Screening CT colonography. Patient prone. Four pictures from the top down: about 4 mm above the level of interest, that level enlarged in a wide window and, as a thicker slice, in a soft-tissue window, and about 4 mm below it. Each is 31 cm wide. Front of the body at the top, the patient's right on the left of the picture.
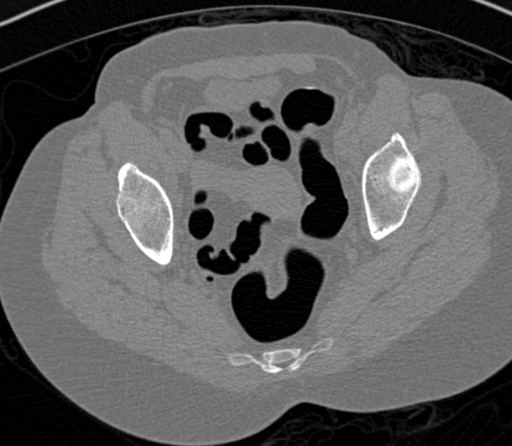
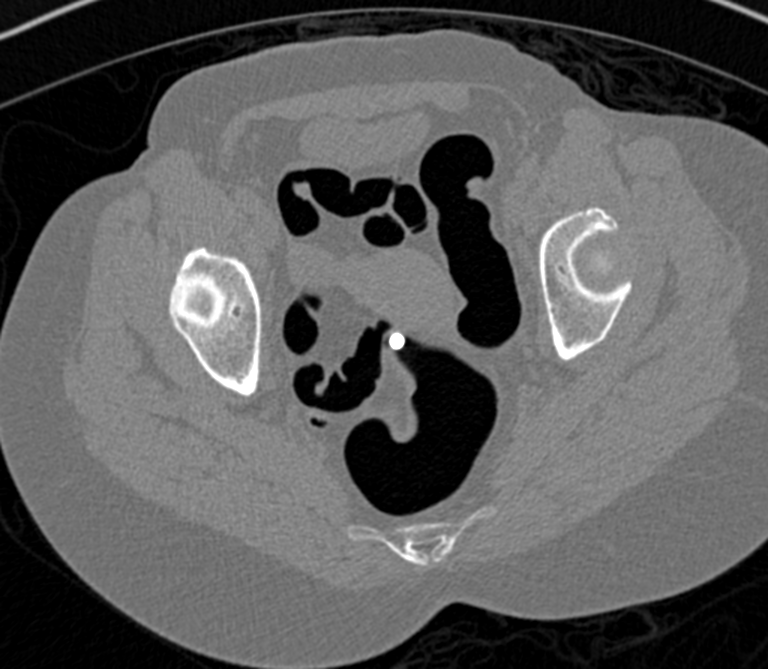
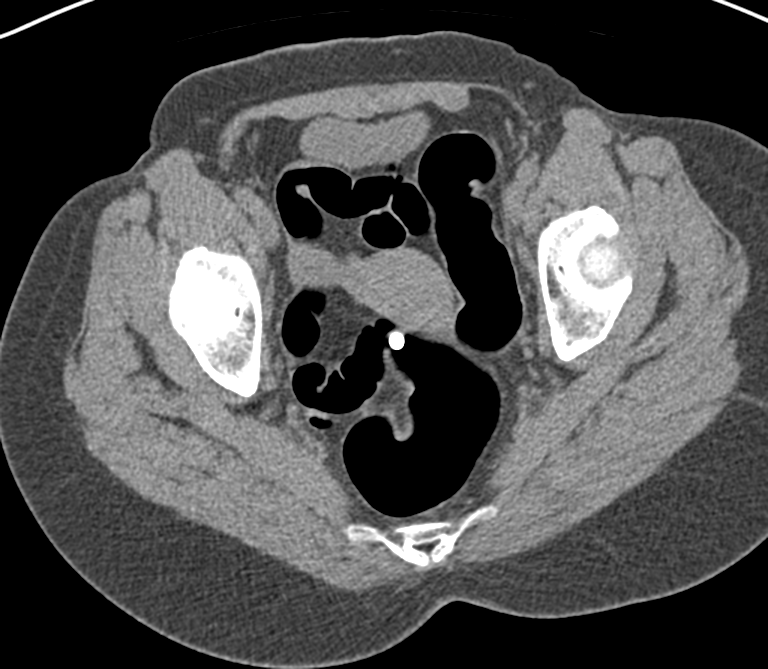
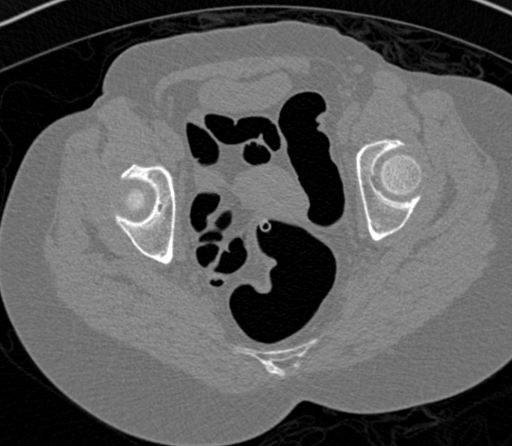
The slice lies about 10 cm below the top of the iliac crests.
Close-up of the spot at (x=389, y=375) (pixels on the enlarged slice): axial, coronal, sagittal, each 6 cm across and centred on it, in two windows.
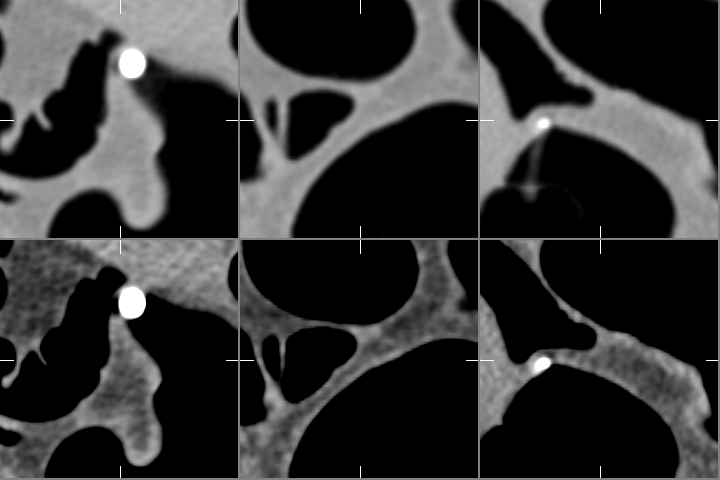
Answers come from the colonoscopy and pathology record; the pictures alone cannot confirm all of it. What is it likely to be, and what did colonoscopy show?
No polyp was recorded on CT or at colonoscopy, so this is likely a fold or residue.